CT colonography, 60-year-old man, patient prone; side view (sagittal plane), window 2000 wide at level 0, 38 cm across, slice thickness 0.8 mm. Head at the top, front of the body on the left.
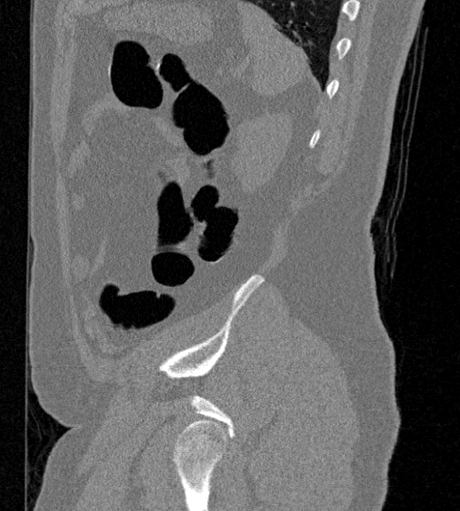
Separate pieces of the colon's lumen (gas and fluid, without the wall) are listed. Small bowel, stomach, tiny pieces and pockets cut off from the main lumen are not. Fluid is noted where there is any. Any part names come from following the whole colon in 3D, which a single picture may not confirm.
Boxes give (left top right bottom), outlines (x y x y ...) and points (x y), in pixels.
The plane lies 10 cm left of the midline. Colon lumen: 6 pieces.
1. Sigmoid colon: outline (110 285 118 289 117 297 151 291 155 293 156 298 160 298 161 295 168 296 174 303 161 320 148 325 128 327 122 322 114 323 100 304 104 289); 2.8 cm wide.
2. Splenic flexure running into the transverse colon: (107 42 162 107); 3.5 cm wide; a trace of fluid.
3. Sigmoid-descending junction: (152 252 193 285); 2.7 cm wide.
4. Sigmoid colon near the descending colon: (158 183 192 244); 2.5 cm wide.
5. Descending colon running into the splenic flexure: outline (168 54 180 59 192 81 216 98 225 113 222 116 225 117 228 130 223 141 206 154 193 151 184 139 185 128 176 125 175 100 191 83 187 82 176 91 160 73 163 58); 3.6 cm wide; gas-filled; some tagged residue lies along the wall.
6. Descending colon: outline (205 185 212 186 217 191 217 201 213 207 229 209 236 213 237 217 229 235 231 238 227 247 215 260 206 260 200 255 199 248 205 245 202 241 205 241 204 232 208 223 203 218 201 221 199 220 191 206 200 188); 2.3 cm wide.